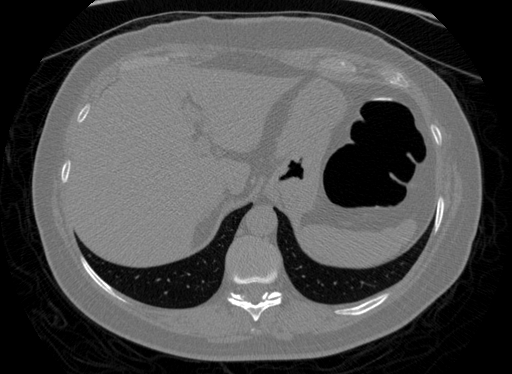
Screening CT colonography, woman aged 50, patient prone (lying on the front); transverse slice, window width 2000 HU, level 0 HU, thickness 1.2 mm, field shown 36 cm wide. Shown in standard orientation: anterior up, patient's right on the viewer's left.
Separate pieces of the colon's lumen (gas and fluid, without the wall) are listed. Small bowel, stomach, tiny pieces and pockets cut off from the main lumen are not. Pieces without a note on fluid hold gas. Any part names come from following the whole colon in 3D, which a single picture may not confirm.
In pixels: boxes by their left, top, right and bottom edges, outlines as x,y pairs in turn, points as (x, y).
The slice lies about 19 cm above the iliac crests. One piece of colon lumen.
Splenic flexure, on the patient's left, at (l=324, t=102, r=425, b=206): 4.4 cm wide, gas, with bright residue at its wall.